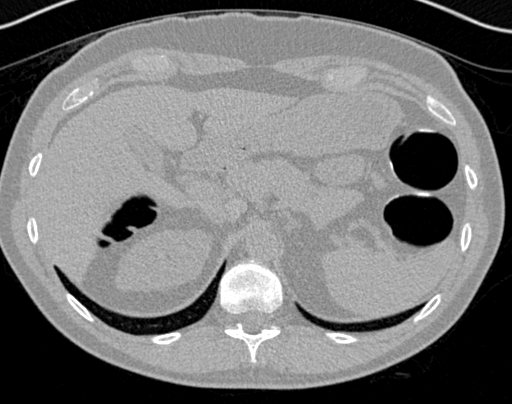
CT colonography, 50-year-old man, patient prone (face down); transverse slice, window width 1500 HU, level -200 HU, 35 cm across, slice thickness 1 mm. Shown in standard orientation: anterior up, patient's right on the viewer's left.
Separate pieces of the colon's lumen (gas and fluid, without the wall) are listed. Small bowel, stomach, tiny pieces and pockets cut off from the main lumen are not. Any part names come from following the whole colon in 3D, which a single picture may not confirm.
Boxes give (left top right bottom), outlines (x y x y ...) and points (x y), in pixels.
Height: about 17 cm above the iliac crests. Colon lumen: 3 pieces.
1. Hepatic flexure, on the patient's right: outline (142 197 148 198 154 203 154 205 149 204 147 206 155 212 151 222 139 227 131 224 126 225 124 227 131 233 120 240 116 240 103 232 105 227 112 222 113 216 127 201 132 198 139 199); 1.8 cm wide; filled with gas.
2. Descending colon, on the patient's left: (384 196 452 245); 3.3 cm wide; gas-filled; some tagged residue lies along the wall.
3. Transverse colon near the left colic (splenic) flexure, on the patient's left: (390 128 457 189); 4.0 cm wide; a little fluid, tagged (300 HU), up to 4 mm deep, fluid at (419 128 433 133).
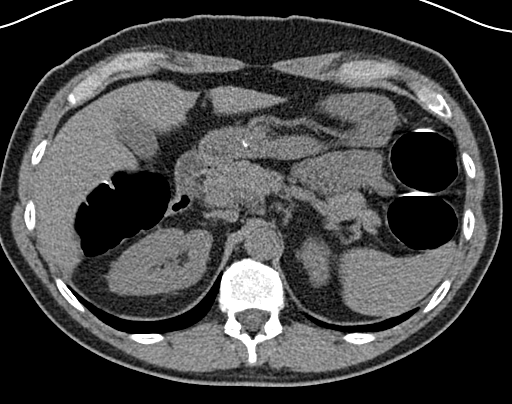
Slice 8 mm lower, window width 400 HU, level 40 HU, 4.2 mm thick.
Colon lumen: 3 pieces.
1. Hepatic flexure, on the patient's right: outline (143 174 156 175 166 184 168 195 161 216 151 226 139 227 103 251 86 254 82 244 85 235 78 224 81 208 91 206 88 199 101 186 115 191 114 181 118 177 129 181); 3.4 cm wide; no fluid.
2. Descending colon, on the patient's left: (389 197 455 247); 3.5 cm wide; gas, with bright residue at its wall.
3. Transverse colon near the left colic (splenic) flexure, on the patient's left: (392 128 455 190); 3.8 cm wide; a little fluid, contrast-tagged, about 340 HU, up to 4 mm deep, fluid at (414 128 433 133).
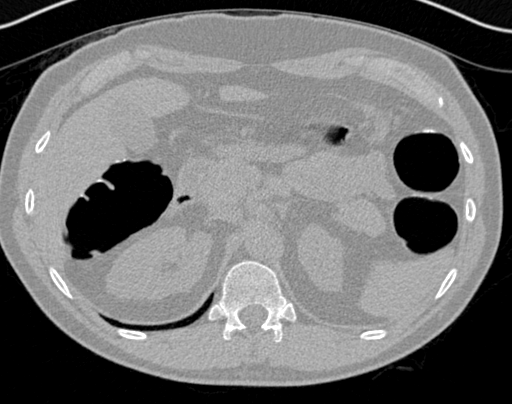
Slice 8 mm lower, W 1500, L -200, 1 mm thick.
The open lumen of the colon shows in 4 places.
1. Hepatic flexure, on the patient's right: outline (144 161 159 166 160 174 170 182 172 193 165 208 150 224 106 250 94 248 88 251 89 257 72 256 74 247 67 240 66 222 78 199 87 202 90 197 85 192 96 183 113 191 114 184 103 177 112 165); 3.8 cm wide; gas-filled; some tagged residue lies along the wall.
2. Transverse colon, on the patient's left: (332 128 346 142); 0.5 cm wide; no fluid.
3. Transverse colon, on the patient's left: (394 129 458 191); 4.0 cm wide; a little fluid, tagged (290 HU), up to 3 mm deep, fluid at (422 129 436 133).
4. Descending colon, on the patient's left: (394 198 456 252); 3.4 cm wide; gas only.